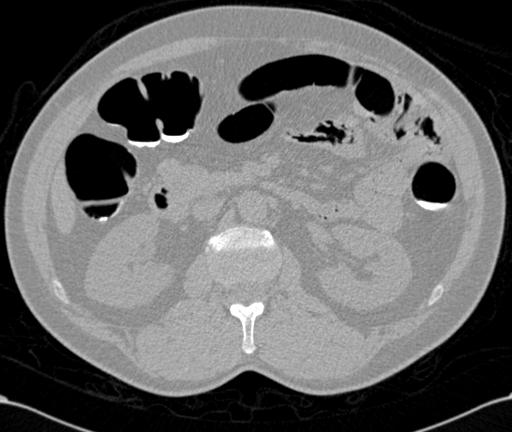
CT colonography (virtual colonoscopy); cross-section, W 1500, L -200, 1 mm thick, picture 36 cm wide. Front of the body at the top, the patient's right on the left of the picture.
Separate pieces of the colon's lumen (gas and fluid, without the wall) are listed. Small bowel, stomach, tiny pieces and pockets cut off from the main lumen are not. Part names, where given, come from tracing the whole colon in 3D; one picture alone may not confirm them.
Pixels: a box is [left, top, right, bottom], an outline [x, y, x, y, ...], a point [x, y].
Position: supine, as the fluid layers on the back side.
Height: about 9 cm above the iliac crests. Colon lumen: 4 pieces.
| Part | Side | Place | Width | Content |
| --- | --- | --- | --- | --- |
| ascending colon | on the patient's right | [66, 134, 135, 199] | 3.9 cm | no fluid |
| ascending colon | on the patient's right | outline [114, 204, 116, 204, 114, 210, 107, 216, 107, 219, 102, 221, 98, 220, 93, 213, 90, 215, 85, 210, 86, 208, 92, 206, 97, 207] | 1.1 cm | fluid fills about 15%, tagged bright, near 450 HU, up to 4 mm deep, fluid at [97, 216, 107, 221] |
| transverse colon near the right colic (hepatic) flexure | on the patient's right | [98, 72, 200, 146] | 3.5 cm | about 5% fluid, tagged (1120 HU), fluid at [130, 128, 190, 146] |
| descending colon | on the patient's left | [412, 163, 454, 209] | 2.8 cm | 15% of it is fluid, contrast-tagged, about 700 HU, up to 8 mm deep, fluid at [417, 198, 447, 209] |